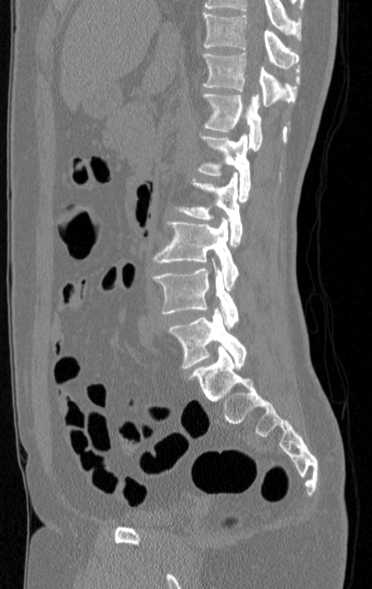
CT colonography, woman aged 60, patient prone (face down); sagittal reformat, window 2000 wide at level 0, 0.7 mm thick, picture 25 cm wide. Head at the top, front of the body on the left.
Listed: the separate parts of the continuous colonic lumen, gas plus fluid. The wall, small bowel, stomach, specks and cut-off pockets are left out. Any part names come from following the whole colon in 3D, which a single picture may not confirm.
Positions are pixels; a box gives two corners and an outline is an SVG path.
The plane lies 1 cm right of the midline. Colon lumen: 4 pieces.
1. Transverse colon: outline M84 212L87 214L92 225L94 241L86 256L76 258L70 253L68 245L60 232L64 231L68 224L80 213Z; 2.0 cm wide; filled with gas.
2. Sigmoid colon: outline M173 434H179L184 437L187 442L185 451L168 469L166 468L157 472L145 471L140 463L143 454L149 453L153 458H156V444Z; 1.6 cm wide; no fluid.
3. Upper rectum or lowest sigmoid colon: x1=192 y1=450 x2=255 y2=493; 2.8 cm wide; gas only.
4. Rectum near the sigmoid colon: x1=262 y1=467 x2=287 y2=500; 1.6 cm wide; gas-filled, no fluid.